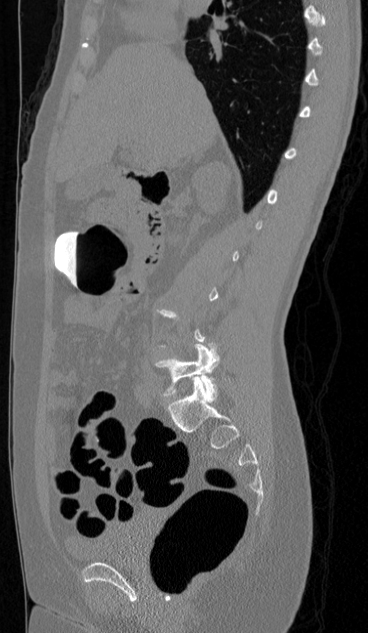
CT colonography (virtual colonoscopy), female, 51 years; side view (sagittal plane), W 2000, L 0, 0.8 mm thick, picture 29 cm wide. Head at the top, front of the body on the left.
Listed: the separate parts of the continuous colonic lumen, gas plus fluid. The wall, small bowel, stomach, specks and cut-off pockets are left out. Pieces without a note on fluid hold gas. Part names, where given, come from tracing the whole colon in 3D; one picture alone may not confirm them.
In pixels: boxes by their left, top, right and bottom edges, outlines as x,y pairs in turn, points as (x, y).
Patient prone (lying on the front): fluid settles along the anterior wall.
The plane lies 3 cm right of the midline. 5 separate pieces of colon lumen.
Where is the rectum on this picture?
Outline (204,490,232,494,245,504,242,535,211,570,193,575,180,592,164,591,156,584,150,567,155,539,166,521), 5.2 cm wide.
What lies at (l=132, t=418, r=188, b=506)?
Sigmoid colon, 2.5 cm wide.
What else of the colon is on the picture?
Transverse colon, (l=54, t=225, r=126, b=294), 4.2 cm wide, fluid fills about 30%, contrast-tagged, about 1260 HU, up to 22 mm deep, fluid at (l=54, t=231, r=81, b=285).
Cecum, (l=97, t=418, r=125, b=457), 2.0 cm wide.
Rectosigmoid region, (l=206, t=469, r=234, b=487), 1.4 cm wide.